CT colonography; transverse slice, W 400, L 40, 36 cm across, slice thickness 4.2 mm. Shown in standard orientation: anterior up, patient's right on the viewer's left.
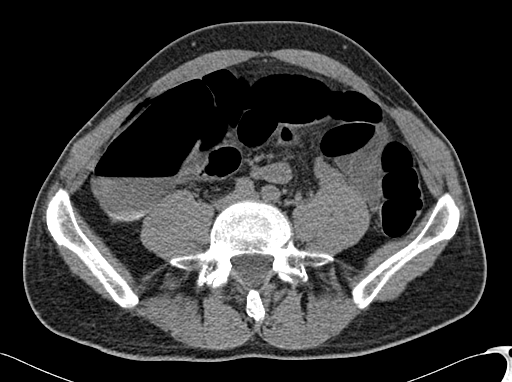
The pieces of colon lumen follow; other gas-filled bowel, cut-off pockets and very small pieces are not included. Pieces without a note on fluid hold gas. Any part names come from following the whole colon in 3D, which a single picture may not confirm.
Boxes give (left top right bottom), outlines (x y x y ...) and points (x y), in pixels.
The fluid lies against the back wall of the bowel, so the patient is supine (lying on the back).
Level: about 2 cm below the top of the iliac crests. Colon lumen: 5 pieces.
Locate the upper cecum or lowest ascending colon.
On the patient's right, outline (195 80 204 85 212 101 194 139 174 167 174 182 156 206 138 219 122 220 108 214 93 189 98 164 111 144 162 96), 5.0 cm wide, about 30% fluid, untagged (40 HU), up to 34 mm deep, fluid at (93 172 176 220); on the patient's right, (208 113 223 140), 0.7 cm wide.
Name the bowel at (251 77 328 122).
Transverse colon, 3.1 cm wide.
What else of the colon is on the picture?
Junction of the sigmoid and descending colon, on the patient's left, (383 145 410 169), 1.5 cm wide.
Junction of the sigmoid and descending colon, on the patient's left, (383 170 420 235), 2.0 cm wide.